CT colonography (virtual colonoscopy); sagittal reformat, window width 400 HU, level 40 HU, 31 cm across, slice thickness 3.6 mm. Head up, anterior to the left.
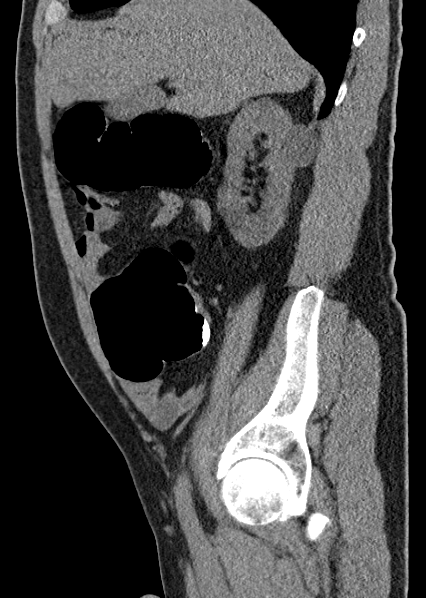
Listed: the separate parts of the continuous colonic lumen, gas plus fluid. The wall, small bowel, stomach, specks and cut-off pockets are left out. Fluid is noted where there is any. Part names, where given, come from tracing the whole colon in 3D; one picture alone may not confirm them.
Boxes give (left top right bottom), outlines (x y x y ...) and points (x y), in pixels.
Patient supine (face up): fluid settles along the posterior wall.
The plane lies 6 cm right of the midline. Colon lumen: 2 pieces.
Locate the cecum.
Outline (150 249 160 249 181 267 184 280 174 284 191 300 194 314 205 318 209 336 204 345 180 358 161 358 160 369 153 377 133 380 113 369 102 345 91 301 101 286 122 275), 6.5 cm wide, a little fluid, tagged (720 HU), up to 7 mm deep, fluid at (200 318 209 344).
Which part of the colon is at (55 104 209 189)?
Transverse colon running into the hepatic flexure, 4.3 cm wide.